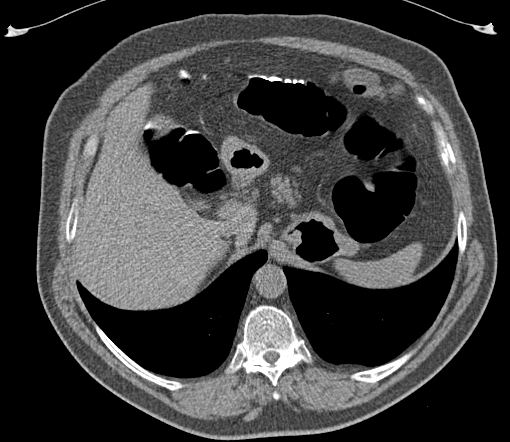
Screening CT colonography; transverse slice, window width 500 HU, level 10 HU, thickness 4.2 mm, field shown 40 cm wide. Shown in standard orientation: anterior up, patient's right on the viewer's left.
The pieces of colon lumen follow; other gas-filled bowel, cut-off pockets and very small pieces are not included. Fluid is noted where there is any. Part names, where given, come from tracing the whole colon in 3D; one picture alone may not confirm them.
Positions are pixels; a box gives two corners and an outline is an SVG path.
The fluid lies against the anterior wall of the bowel, so the patient is prone.
Level: about 17 cm above the top of the iliac crests. The open lumen of the colon shows in 4 places.
1. Hepatic flexure running into the ascending colon, on the patient's right: outline M180 130L183 132L176 139V146L183 142L189 131L195 132L209 143L215 152L217 163L202 174L209 175L219 171L222 176L220 184L208 188L188 180L182 183L174 182L158 168L153 161L156 147Z; 2.9 cm wide.
2. Transverse colon, near the midline: outline M262 77L300 80L305 88L314 86L326 99L334 102L335 108L342 112V120L331 126L330 110L325 108V130L318 134H304L289 131L267 119L261 109L250 112L239 105V97L253 79Z; 3.6 cm wide; fluid fills about 5%, tagged (510 HU), fluid at x1=263 y1=77 x2=301 y2=85.
3. Descending colon running into the left colic (splenic) flexure, on the patient's left: x1=333 y1=173 x2=415 y2=241; 3.6 cm wide.
4. Left colic (splenic) flexure, on the patient's left: x1=346 y1=121 x2=391 y2=156; 2.5 cm wide.